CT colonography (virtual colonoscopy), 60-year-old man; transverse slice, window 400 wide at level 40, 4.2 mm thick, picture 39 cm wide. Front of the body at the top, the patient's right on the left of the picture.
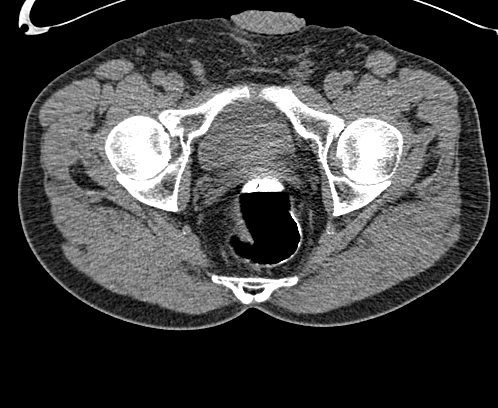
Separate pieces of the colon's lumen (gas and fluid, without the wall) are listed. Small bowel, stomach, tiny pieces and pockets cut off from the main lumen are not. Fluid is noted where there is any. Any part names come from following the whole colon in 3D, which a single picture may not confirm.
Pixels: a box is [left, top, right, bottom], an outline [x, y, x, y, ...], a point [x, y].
Position: prone (face down), as the fluid layers on the anterior side.
Level: about 14 cm below the iliac crests. One piece of colon lumen.
1. Rectum, near the midline: [243, 179, 299, 262]; 3.4 cm wide; about 15% fluid, contrast-tagged, about 1320 HU, up to 12 mm deep, fluid at [243, 179, 282, 194].